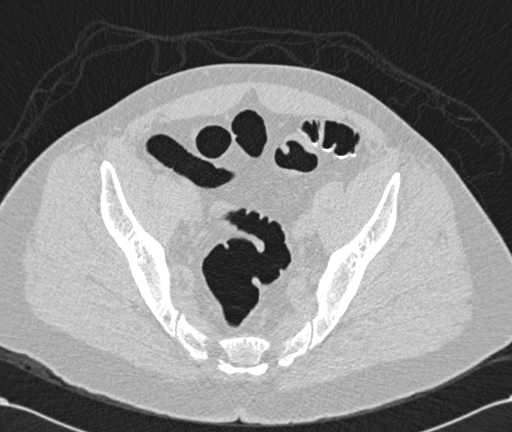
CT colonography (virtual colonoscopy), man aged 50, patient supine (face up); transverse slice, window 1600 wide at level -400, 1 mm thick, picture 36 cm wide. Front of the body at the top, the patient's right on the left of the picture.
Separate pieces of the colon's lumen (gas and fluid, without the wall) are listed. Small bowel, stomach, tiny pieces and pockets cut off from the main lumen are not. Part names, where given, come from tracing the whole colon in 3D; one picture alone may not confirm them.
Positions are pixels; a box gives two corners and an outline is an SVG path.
The slice lies about 9 cm below the top of the iliac crests. Colon lumen: 4 pieces.
| Part | Side | Place | Width | Content |
| --- | --- | --- | --- | --- |
| sigmoid colon near the rectum | near the midline | outline M242 209L246 215L254 212L259 220L266 217L268 224L279 225L290 260L270 282H262L256 275L251 277L250 282L258 291L257 301L239 323L231 324L206 280L203 263L218 245L227 250L232 239L250 242L258 253L265 250L261 238L228 218L230 213Z | 3.2 cm | gas only |
| sigmoid colon | on the patient's left | outline M289 141L296 142L306 153L312 154L316 157V165L312 169L303 171L295 168L283 167L276 162L275 155L277 149H279L284 155H287L290 152V147L287 144Z | 1.4 cm | filled with gas |
| sigmoid colon | on the patient's left | x1=303 y1=121 x2=317 y2=141 | 0.7 cm | no fluid |
| sigmoid colon | on the patient's left | x1=323 y1=121 x2=358 y2=158 | 1.3 cm | 5% of it is fluid, tagged (390 HU), up to 5 mm deep, fluid at x1=338 y1=152 x2=353 y2=158 |
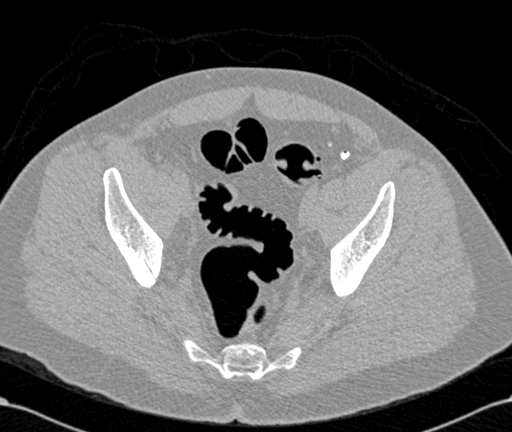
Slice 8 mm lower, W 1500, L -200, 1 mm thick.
2 separate pieces of colon lumen.
| Part | Side | Place | Width | Content |
| --- | --- | --- | --- | --- |
| sigmoid colon near the rectum | near the midline | outline M208 186L214 190L221 186L228 192L230 199L222 204L227 213L242 206L249 213L259 209L262 218L270 214L271 221L281 220L291 234L288 247L292 261L284 269L275 268L277 277L266 281L252 269L247 271L257 291L232 336L220 332L202 280V262L218 247H250L261 254L264 243L252 237L233 236L230 230L220 235L221 226L214 232L208 228L211 220L202 217L199 206L207 199L201 193Z | 3.2 cm | no fluid |
| sigmoid colon | near the midline | outline M289 145H299L307 149L312 156V162L311 163L306 158L302 161L301 167L304 171L318 170L319 173H314L310 176H300L296 180L283 173L278 167L285 171L288 167V162L284 157L276 158V154L278 151Z | 1.4 cm | no fluid |
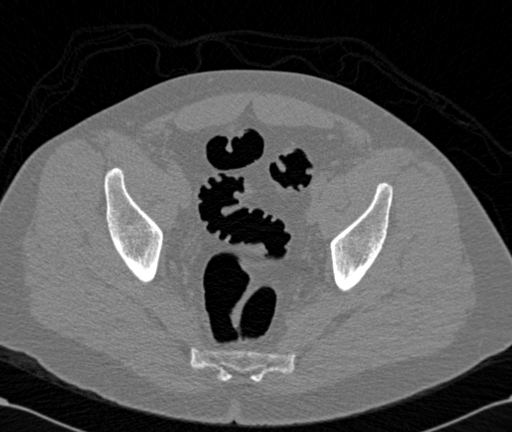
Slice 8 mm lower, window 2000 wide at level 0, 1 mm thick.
The open lumen of the colon shows in 4 places.
| Part | Side | Place | Width | Content |
| --- | --- | --- | --- | --- |
| sigmoid colon | near the midline | outline M220 174L236 181L241 177L243 188L242 191L236 189L232 192V198L237 202L223 205L220 214L226 217L241 209H247L250 214L257 209L263 213V219L269 215L272 223L279 220L283 224V232L289 235L281 256L269 255L262 241L241 240L232 243L230 233L222 239L220 229L211 232L207 228L209 222L201 218L199 205L203 200L199 194L202 186L209 190L212 187L210 178L219 183L223 179Z | 2.0 cm | filled with gas |
| rectosigmoid region | - | x1=204 y1=254 x2=248 y2=341 | 2.9 cm | no fluid |
| rectum | near the midline | x1=240 y1=287 x2=275 y2=336 | 2.0 cm | gas-filled, no fluid |
| sigmoid colon | near the midline | outline M297 149L303 153L304 157L310 164V166L306 167L304 170V173L310 176L308 183L305 186L302 183H298L296 185L297 189L291 184L285 187L283 186L273 178L270 171V166L274 163L277 169L281 173H284L287 167L280 156L286 157L295 152Z | 1.5 cm | no fluid |